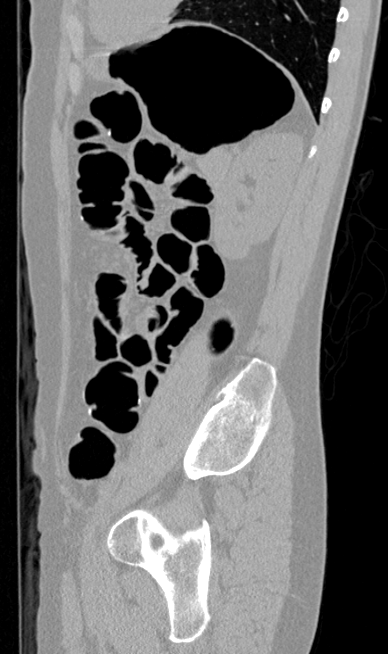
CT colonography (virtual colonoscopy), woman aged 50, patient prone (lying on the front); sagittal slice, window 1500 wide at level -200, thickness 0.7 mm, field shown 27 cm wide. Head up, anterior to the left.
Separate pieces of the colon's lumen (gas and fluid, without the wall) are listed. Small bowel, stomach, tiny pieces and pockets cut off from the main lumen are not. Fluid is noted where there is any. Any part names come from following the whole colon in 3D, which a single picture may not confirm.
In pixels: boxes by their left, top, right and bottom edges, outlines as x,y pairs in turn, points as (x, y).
The plane lies 6 cm left of the midline. 7 separate pieces of colon lumen.
| Part | Place | Width |
| --- | --- | --- |
| sigmoid colon | (l=69, t=428, r=114, b=479) | 2.8 cm |
| left colic (splenic) flexure | (l=75, t=121, r=97, b=138) | 1.1 cm |
| transverse colon | (l=77, t=152, r=128, b=228) | 3.0 cm |
| transverse colon near the left colic (splenic) flexure | (l=79, t=143, r=103, b=151) | 0.5 cm |
| transverse colon | (l=86, t=362, r=137, b=432) | 2.9 cm |
| left colic (splenic) flexure | (l=90, t=91, r=140, b=142) | 2.5 cm |
| descending colon near the sigmoid colon | (l=212, t=321, r=232, b=352) | 1.4 cm |